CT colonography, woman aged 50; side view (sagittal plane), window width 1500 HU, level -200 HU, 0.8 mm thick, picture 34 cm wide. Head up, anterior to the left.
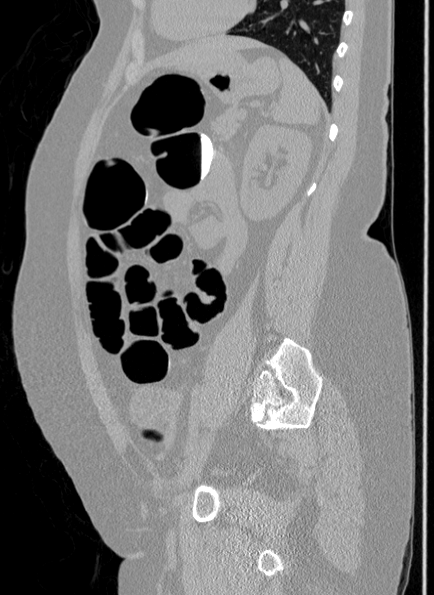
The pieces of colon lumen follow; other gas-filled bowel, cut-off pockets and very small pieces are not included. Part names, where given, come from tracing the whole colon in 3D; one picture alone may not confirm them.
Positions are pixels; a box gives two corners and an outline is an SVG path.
Position: supine (lying on the back), as the fluid layers on the posterior side.
The plane lies 5 cm left of the midline. The open lumen of the colon shows in 4 places.
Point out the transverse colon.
x1=84 y1=159 x2=144 y2=229, 4.3 cm wide, gas-filled, no fluid; x1=131 y1=75 x2=204 y2=134, 4.3 cm wide, filled with gas; x1=151 y1=133 x2=213 y2=188, 3.4 cm wide, fluid fills about 20%, tagged bright, near 1450 HU, up to 12 mm deep, fluid at x1=198 y1=133 x2=213 y2=181.
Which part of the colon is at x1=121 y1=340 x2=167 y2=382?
Sigmoid-descending junction, 3.2 cm wide, filled with gas.